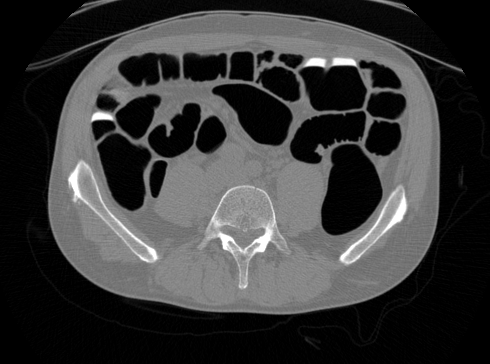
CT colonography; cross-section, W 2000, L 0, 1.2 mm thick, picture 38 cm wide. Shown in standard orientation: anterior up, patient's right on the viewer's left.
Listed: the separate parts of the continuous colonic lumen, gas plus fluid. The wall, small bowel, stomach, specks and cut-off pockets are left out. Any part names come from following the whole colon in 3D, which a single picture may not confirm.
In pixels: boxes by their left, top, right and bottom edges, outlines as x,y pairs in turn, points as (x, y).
Position: prone, as the fluid layers on the front side.
Level: about 2 cm below the iliac crests. Colon lumen: 5 pieces.
| Part | Side | Place | Width | Content |
| --- | --- | --- | --- | --- |
| loop of colon | on the patient's right | outline (97,112,110,115,112,117,112,123,114,125,114,128,105,131,96,139,93,131,93,122,91,118) | 1.5 cm | fluid fills about 35%, contrast-tagged, about 1050 HU, up to 8 mm deep, fluid at (l=91, t=112, r=112, b=121) |
| loop of colon | on the patient's right | outline (114,134,122,136,133,146,146,149,150,155,142,167,142,203,134,209,123,206,113,196,98,149,108,136) | 3.1 cm | gas only |
| loop of colon | near the midline | outline (232,84,254,87,289,110,291,119,286,135,280,143,262,143,255,140,242,126,237,111,224,97,213,92,215,87) | 3.5 cm | gas only |
| loop of colon | on the patient's left | (l=300, t=58, r=365, b=110) | 3.9 cm | fluid fills about 15%, tagged bright, near 970 HU, up to 11 mm deep, fluid at (l=304, t=58, r=356, b=71) |
| loop of colon | on the patient's left | (l=322, t=145, r=381, b=234) | 4.2 cm | no fluid |